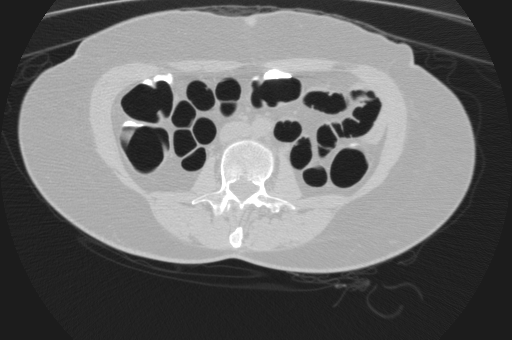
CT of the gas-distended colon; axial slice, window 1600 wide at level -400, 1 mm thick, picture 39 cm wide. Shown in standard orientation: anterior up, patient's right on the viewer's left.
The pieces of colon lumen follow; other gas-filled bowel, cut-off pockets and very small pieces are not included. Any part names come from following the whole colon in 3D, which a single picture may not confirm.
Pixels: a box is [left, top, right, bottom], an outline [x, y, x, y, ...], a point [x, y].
Position: prone, as the fluid layers on the anterior side.
The slice lies about 5 cm above the top of the iliac crests. 4 separate pieces of colon lumen.
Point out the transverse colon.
On the patient's right, [122, 75, 172, 122], 2.5 cm wide, fluid fills about 15%, contrast-tagged, about 740 HU, up to 11 mm deep, fluid at [140, 75, 170, 88]; near the midline, [252, 70, 299, 106], 2.3 cm wide, fluid fills about 20%, tagged (1840 HU), up to 10 mm deep, fluid at [261, 70, 291, 82].
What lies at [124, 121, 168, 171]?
Ascending colon, 2.6 cm wide, about 5% fluid, tagged (670 HU), up to 6 mm deep, fluid at [124, 121, 141, 128].
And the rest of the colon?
Descending colon, on the patient's left, [331, 149, 366, 186], 2.5 cm wide, gas only.
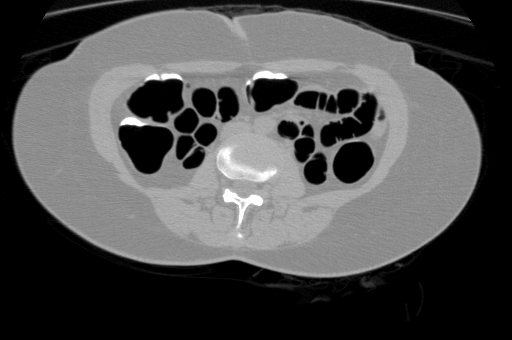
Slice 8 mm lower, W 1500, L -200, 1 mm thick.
Colon lumen: 4 pieces.
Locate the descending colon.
On the patient's left, [333, 142, 372, 182], 2.7 cm wide, gas only.
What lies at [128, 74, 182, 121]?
Transverse colon, 2.9 cm wide, 10% of it is fluid, tagged bright, near 820 HU, up to 8 mm deep, fluid at [145, 74, 181, 83].
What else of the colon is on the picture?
Ascending colon, on the patient's right, [119, 118, 172, 172], 3.0 cm wide, fluid fills about 10%, contrast-tagged, about 1730 HU, up to 8 mm deep, fluid at [121, 118, 144, 127].
Transverse colon, near the midline, [248, 71, 296, 110], 2.4 cm wide, fluid fills about 20%, tagged bright, near 1190 HU, up to 10 mm deep, fluid at [248, 71, 286, 83].
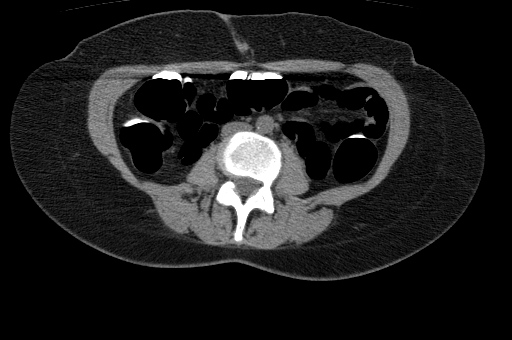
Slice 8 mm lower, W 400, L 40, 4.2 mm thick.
The open lumen of the colon shows in 4 places.
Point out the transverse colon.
On the patient's right, [136, 73, 184, 120], 2.9 cm wide, 10% of it is fluid, contrast-tagged, about 1790 HU, up to 8 mm deep, fluid at [152, 73, 180, 82]; near the midline, [229, 71, 284, 113], 2.4 cm wide, fluid fills about 20%, tagged (1540 HU), up to 8 mm deep, fluid at [230, 71, 280, 81].
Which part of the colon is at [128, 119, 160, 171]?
Ascending colon, 1.8 cm wide, 10% of it is fluid, contrast-tagged, about 620 HU, up to 5 mm deep, fluid at [128, 119, 145, 125].
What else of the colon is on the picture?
Descending colon, on the patient's left, [334, 139, 375, 180], 2.7 cm wide, gas-filled; some tagged residue lies along the wall.